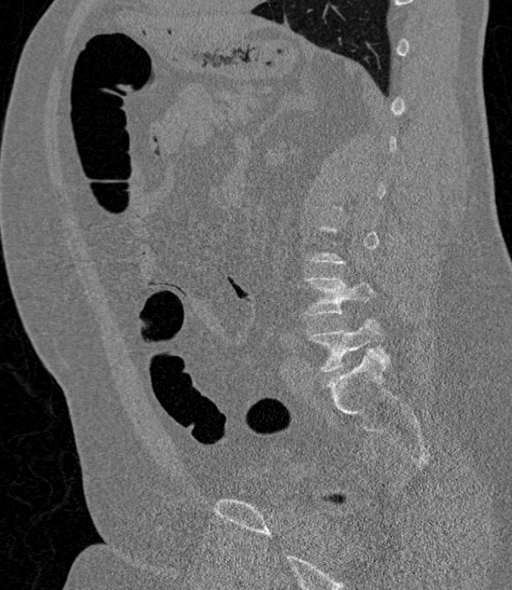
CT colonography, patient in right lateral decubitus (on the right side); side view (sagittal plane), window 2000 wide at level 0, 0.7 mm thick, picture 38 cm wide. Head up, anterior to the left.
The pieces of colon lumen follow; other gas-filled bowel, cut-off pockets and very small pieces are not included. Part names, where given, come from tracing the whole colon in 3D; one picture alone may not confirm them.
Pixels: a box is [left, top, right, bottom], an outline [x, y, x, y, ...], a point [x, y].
The plane lies 3 cm left of the midline. The open lumen of the colon shows in 5 places.
1. Transverse colon: [71, 33, 151, 179]; 3.9 cm wide; filled with gas.
2. Transverse colon: [90, 182, 128, 213]; 2.0 cm wide; no fluid.
3. Sigmoid colon: [140, 290, 183, 341]; 3.0 cm wide; gas-filled, no fluid.
4. Sigmoid colon: outline [160, 354, 182, 359, 182, 372, 189, 375, 191, 386, 214, 403, 225, 416, 223, 435, 214, 442, 199, 441, 192, 434, 195, 425, 192, 422, 184, 426, 161, 405, 153, 391, 150, 374, 151, 360]; 2.8 cm wide; gas-filled, no fluid.
5. Rectosigmoid region: [246, 398, 289, 433]; 2.5 cm wide; no fluid.